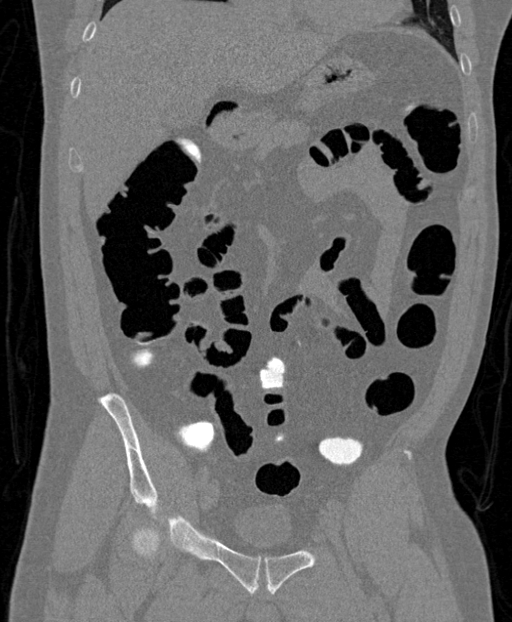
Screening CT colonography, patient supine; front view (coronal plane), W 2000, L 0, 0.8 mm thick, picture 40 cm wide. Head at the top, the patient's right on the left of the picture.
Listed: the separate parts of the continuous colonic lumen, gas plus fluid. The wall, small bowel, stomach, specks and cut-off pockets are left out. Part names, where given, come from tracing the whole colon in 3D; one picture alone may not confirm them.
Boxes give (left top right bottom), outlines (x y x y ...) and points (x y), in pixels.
12 separate pieces of colon lumen.
Ascending colon near the right colic (hepatic) flexure, on the patient's right, at outline (167 141 196 171 182 184 186 192 179 203 165 202 174 214 171 221 163 229 142 225 148 239 160 242 146 252 164 250 171 260 170 272 156 278 178 287 177 297 167 300 178 305 173 326 148 339 152 331 128 336 121 327 128 305 105 270 107 238 97 222 111 212 108 205 118 193 128 196 125 182): 3.7 cm wide, gas-filled; some tagged residue lies along the wall. Ascending colon, on the patient's right, at (133 349 153 366): 1.1 cm wide, filled with fluid, contrast-tagged, about 780 HU. Cecum, on the patient's right, at outline (199 416 204 416 208 419 209 429 213 431 213 438 205 451 187 446 177 433 181 426 187 426 188 424 193 423 194 420): 2.1 cm wide, fluid-filled, almost no gas, tagged (1270 HU). Sigmoid colon, near the midline, at (256 462 299 495): 2.2 cm wide, gas only. Sigmoid colon, near the midline, at (260 358 285 387): 1.7 cm wide, fluid-filled, almost no gas, tagged (1010 HU). Sigmoid colon, near the midline, at (265 395 281 403): 0.7 cm wide, no fluid. Sigmoid colon, near the midline, at (268 410 283 424): 1.1 cm wide, filled with gas. Sigmoid colon, on the patient's left, at (320 437 362 463): 2.0 cm wide, filled with fluid, contrast-tagged, about 900 HU. Junction of the sigmoid and descending colon, on the patient's left, at (366 373 413 414): 2.6 cm wide, no fluid. Descending colon, on the patient's left, at (397 304 435 347): 2.9 cm wide, no fluid. Descending colon near the splenic flexure, on the patient's left, at (405 107 459 172): 3.1 cm wide, gas-filled, no fluid. Descending colon, on the patient's left, at (408 225 454 294): 3.4 cm wide, filled with gas.